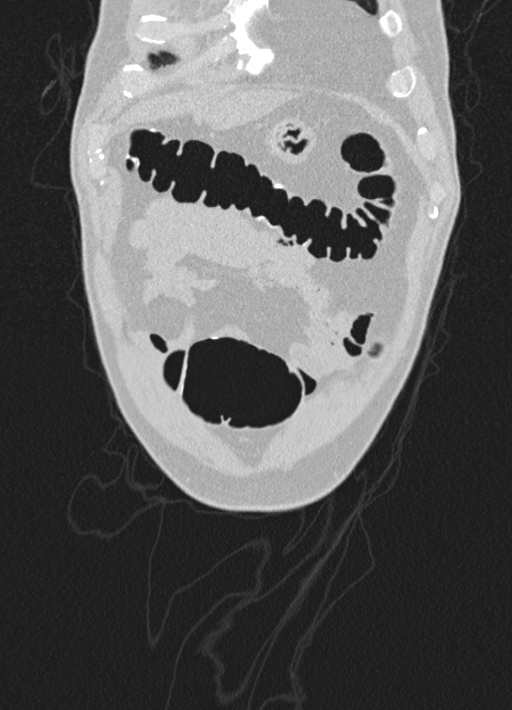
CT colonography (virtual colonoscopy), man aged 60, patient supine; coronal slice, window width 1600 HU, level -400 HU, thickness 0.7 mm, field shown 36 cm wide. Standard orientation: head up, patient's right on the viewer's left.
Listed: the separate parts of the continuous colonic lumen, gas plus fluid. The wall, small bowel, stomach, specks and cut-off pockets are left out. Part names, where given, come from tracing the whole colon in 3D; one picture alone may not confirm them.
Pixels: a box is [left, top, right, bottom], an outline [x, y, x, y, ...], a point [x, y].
Colon lumen: 6 pieces.
Loop of colon, across the midline, at outline [143, 130, 162, 135, 164, 146, 178, 141, 178, 157, 186, 142, 204, 143, 213, 151, 210, 168, 222, 151, 240, 156, 288, 201, 297, 197, 307, 206, 319, 200, 327, 218, 333, 207, 339, 209, 342, 230, 348, 214, 367, 227, 361, 209, 380, 233, 372, 239, 374, 253, 351, 257, 346, 246, 335, 261, 328, 245, 325, 256, 317, 257, 308, 249, 311, 237, 299, 244, 295, 233, 286, 236, 280, 224, 253, 215, 249, 206, 206, 205, 205, 189, 194, 202, 179, 202, 172, 194, 174, 180, 165, 190, 154, 187, 154, 167, 148, 180, 141, 178, 140, 159, 130, 149, 132, 134]: 3.0 cm wide, gas, with bright residue at its wall. Loop of colon, on the patient's right, at [164, 350, 183, 389]: 1.2 cm wide, filled with gas. Loop of colon, near the midline, at [183, 338, 301, 427]: 5.3 cm wide, no fluid. Loop of colon, on the patient's left, at [341, 133, 383, 171]: 2.4 cm wide, filled with gas. Loop of colon, on the patient's left, at [358, 175, 393, 204]: 1.6 cm wide, gas only. Loop of colon, on the patient's left, at [365, 203, 388, 222]: 0.8 cm wide, gas-filled, no fluid.